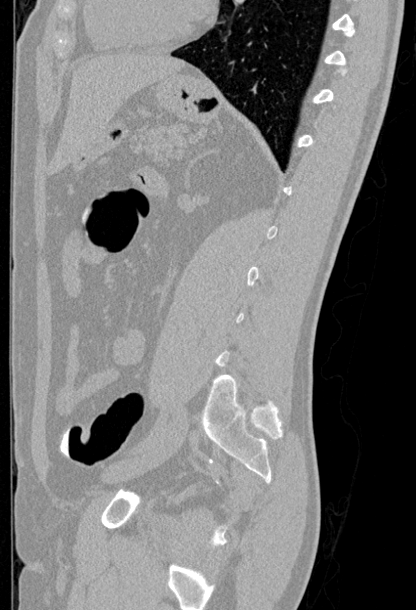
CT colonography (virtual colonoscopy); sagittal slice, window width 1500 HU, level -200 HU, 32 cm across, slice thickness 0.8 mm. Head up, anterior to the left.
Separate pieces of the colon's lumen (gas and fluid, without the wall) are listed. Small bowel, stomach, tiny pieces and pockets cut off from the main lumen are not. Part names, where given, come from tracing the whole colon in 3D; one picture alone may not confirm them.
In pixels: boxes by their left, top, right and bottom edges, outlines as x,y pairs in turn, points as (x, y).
The fluid lies against the front wall of the bowel, so the patient is prone (face down).
The plane lies 4 cm left of the midline. 2 separate pieces of colon lumen.
Sigmoid colon at outline (132,393,141,397,142,411,119,446,105,458,89,465,67,458,61,449,64,433,79,427,79,440,85,445,96,419,105,415,115,401): 2.6 cm wide, 5% of it is fluid, tagged bright, near 620 HU, up to 9 mm deep, fluid at (l=61, t=430, r=71, b=458). Transverse colon at (l=86, t=188, r=148, b=251): 3.7 cm wide, gas only.